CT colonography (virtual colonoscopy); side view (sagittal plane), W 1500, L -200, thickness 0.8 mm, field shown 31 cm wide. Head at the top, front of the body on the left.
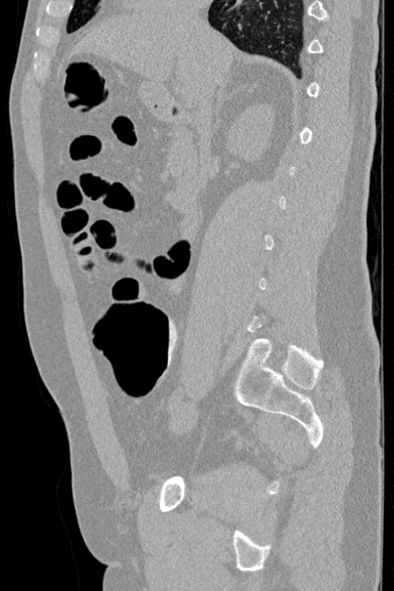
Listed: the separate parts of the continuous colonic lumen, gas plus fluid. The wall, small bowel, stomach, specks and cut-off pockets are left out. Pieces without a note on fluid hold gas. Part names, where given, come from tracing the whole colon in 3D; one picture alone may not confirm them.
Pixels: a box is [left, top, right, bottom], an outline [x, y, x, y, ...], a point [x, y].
The fluid lies against the posterior wall of the bowel, so the patient is supine (face up).
The plane lies 4 cm right of the midline. The open lumen of the colon shows in 2 places.
Transverse colon near the hepatic flexure at [65, 62, 104, 108]: 2.3 cm wide. Cecum at [93, 302, 176, 395]: 5.5 cm wide, 5% of it is fluid, contrast-tagged, about 340 HU, up to 8 mm deep, fluid at [167, 319, 176, 363].